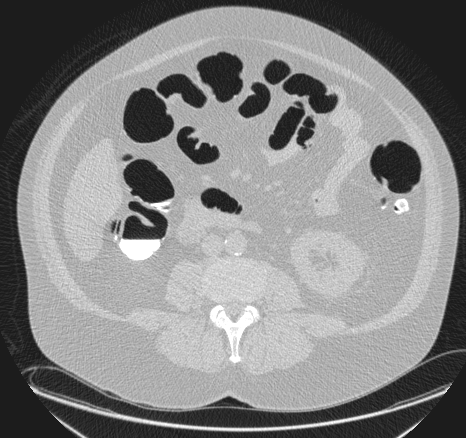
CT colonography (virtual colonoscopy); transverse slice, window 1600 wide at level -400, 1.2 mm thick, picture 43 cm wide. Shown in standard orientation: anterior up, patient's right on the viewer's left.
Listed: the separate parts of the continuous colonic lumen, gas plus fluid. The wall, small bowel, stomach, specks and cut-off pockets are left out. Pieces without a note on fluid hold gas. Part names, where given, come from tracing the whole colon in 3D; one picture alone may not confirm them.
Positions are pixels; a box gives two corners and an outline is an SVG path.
Position: supine (face up), as the fluid layers on the posterior side.
The slice lies about 3 cm above the iliac crests. 5 separate pieces of colon lumen.
1. Hepatic flexure running into the ascending colon, on the patient's right: outline M130 202H137L147 210L159 213L166 220L164 234L159 238L158 247L144 259L130 258L123 252L121 239L125 222L129 217L134 216L148 229L156 225L140 211L130 208Z; 3.1 cm wide; about 45% fluid, tagged bright, near 1140 HU, up to 21 mm deep, fluid at x1=121 y1=237 x2=159 y2=259.
2. Transverse colon, on the patient's right: x1=124 y1=88 x2=173 y2=141; 3.9 cm wide.
3. Transverse colon near the hepatic flexure, on the patient's right: x1=124 y1=160 x2=173 y2=202; 2.9 cm wide; gas, with bright residue at its wall.
4. Transverse colon, near the midline: x1=198 y1=52 x2=241 y2=101; 3.1 cm wide.
5. Descending colon, on the patient's left: x1=371 y1=141 x2=420 y2=192; 3.6 cm wide.
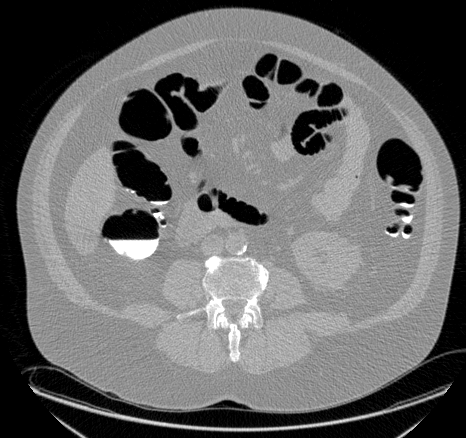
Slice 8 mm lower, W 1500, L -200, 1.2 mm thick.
The open lumen of the colon shows in 5 places.
1. Ascending colon near the hepatic flexure, on the patient's right: x1=102 y1=210 x2=157 y2=259; 3.9 cm wide; 40% of it is fluid, tagged (1050 HU), up to 21 mm deep, fluid at x1=107 y1=237 x2=157 y2=259.
2. Transverse colon near the hepatic flexure, on the patient's right: outline M117 142L129 143L133 146L131 149L141 153L147 161L154 163L159 168L166 178L163 184L168 185L170 189L168 199L149 200L143 195L137 194L135 189L123 184L118 176V166L114 164L113 157L115 154L129 151L130 148L114 150V144Z; 3.0 cm wide; gas-filled; some tagged residue lies along the wall.
3. Transverse colon, on the patient's right: x1=119 y1=89 x2=170 y2=140; 3.8 cm wide.
4. Descending colon, on the patient's left: x1=377 y1=139 x2=421 y2=190; 3.2 cm wide.
5. Sigmoid-descending junction, on the patient's left: x1=392 y1=191 x2=414 y2=202; 0.9 cm wide; gas, with bright residue at its wall.
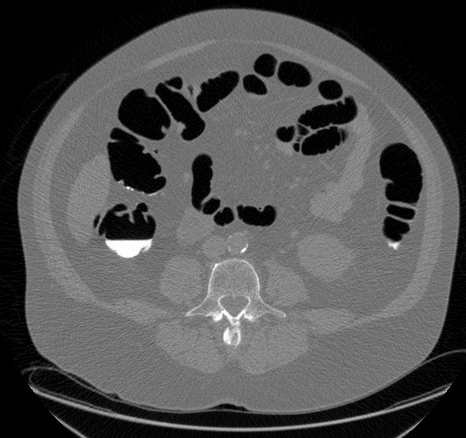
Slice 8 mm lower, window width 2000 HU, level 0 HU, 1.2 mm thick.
6 separate pieces of colon lumen.
1. Ascending colon near the hepatic flexure, on the patient's right: outline M142 203L146 206V210L140 212L144 221L148 223L149 216L154 222L150 245L132 257H122L107 245L106 232L104 230L100 234L99 232L101 224L108 212L121 204L125 208L114 210L113 214L118 217L127 214V219L134 224L133 213Z; 3.2 cm wide; fluid fills about 35%, tagged (1060 HU), up to 19 mm deep, fluid at x1=106 y1=237 x2=151 y2=257.
2. Transverse colon near the hepatic flexure, on the patient's right: outline M116 128L134 137L137 140L135 143L143 147L141 152L149 154L155 160L160 171L152 177L164 178L162 187L145 192L125 185L123 178L118 180L115 178L111 168L108 144L120 141L111 137Z; 3.1 cm wide; gas-filled; some tagged residue lies along the wall.
3. Transverse colon, on the patient's right: x1=119 y1=89 x2=169 y2=139; 3.4 cm wide.
4. Descending colon near the sigmoid colon, on the patient's left: x1=380 y1=143 x2=421 y2=202; 3.2 cm wide.
5. Sigmoid-descending junction, on the patient's left: x1=384 y1=217 x2=408 y2=240; 1.6 cm wide; gas, with bright residue at its wall.
6. Sigmoid-descending junction, on the patient's left: x1=387 y1=205 x2=413 y2=218; 0.9 cm wide.